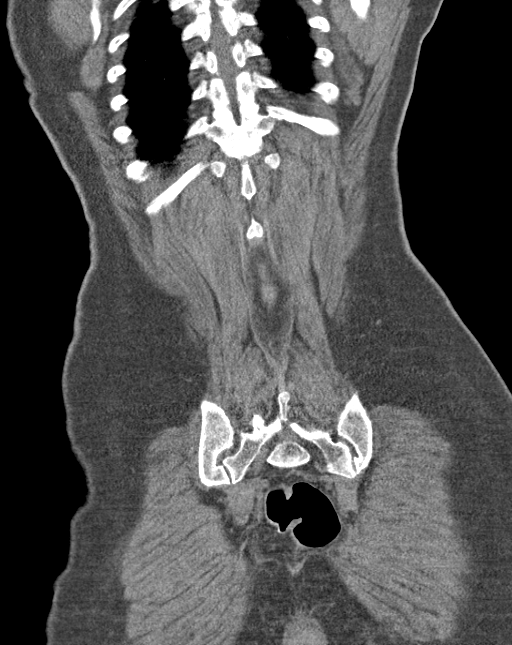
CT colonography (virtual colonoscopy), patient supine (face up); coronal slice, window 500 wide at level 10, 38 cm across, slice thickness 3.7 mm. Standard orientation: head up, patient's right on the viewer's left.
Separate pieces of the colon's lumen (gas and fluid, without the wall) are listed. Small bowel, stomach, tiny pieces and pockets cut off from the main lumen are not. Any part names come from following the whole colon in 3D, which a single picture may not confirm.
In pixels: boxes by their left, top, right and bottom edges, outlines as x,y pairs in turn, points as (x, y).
The open lumen of the colon shows in one place.
1. Rectum near the sigmoid colon: outline (300,483,310,486,325,497,336,516,338,529,331,539,323,543,311,544,298,538,295,529,304,521,302,515,293,516,281,529,280,521,273,520,268,513,268,497,271,493,280,493,288,501,294,494,294,485); 2.6 cm wide; gas-filled, no fluid.